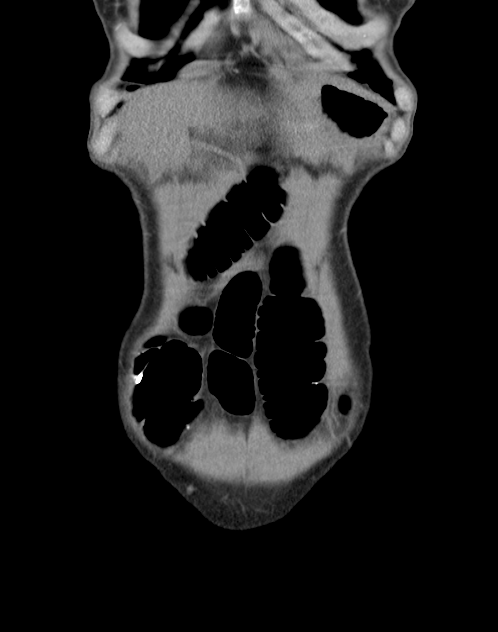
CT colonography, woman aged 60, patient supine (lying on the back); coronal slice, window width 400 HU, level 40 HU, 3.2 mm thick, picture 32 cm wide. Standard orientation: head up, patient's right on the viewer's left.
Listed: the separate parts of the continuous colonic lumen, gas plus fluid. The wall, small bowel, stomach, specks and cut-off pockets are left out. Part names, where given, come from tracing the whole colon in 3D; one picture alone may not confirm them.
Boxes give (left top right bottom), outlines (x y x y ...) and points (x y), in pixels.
4 separate pieces of colon lumen.
Cecum, on the patient's right, at (137 349 155 369): 0.4 cm wide, gas-filled, no fluid. Cecum, on the patient's right, at (139 341 200 441): 3.3 cm wide, gas-filled; some tagged residue lies along the wall. Transverse colon, near the midline, at outline (256 179 275 194 273 214 268 217 261 208 258 210 265 226 256 235 250 234 244 225 240 226 249 243 241 245 234 258 226 250 225 255 229 260 226 266 218 268 212 259 213 272 199 268 195 258 220 211 225 205 231 205 230 199 238 189 243 189 244 185 248 186): 2.0 cm wide, no fluid. Transverse colon, near the midline, at (256 264 324 433): 3.2 cm wide, gas-filled, no fluid.